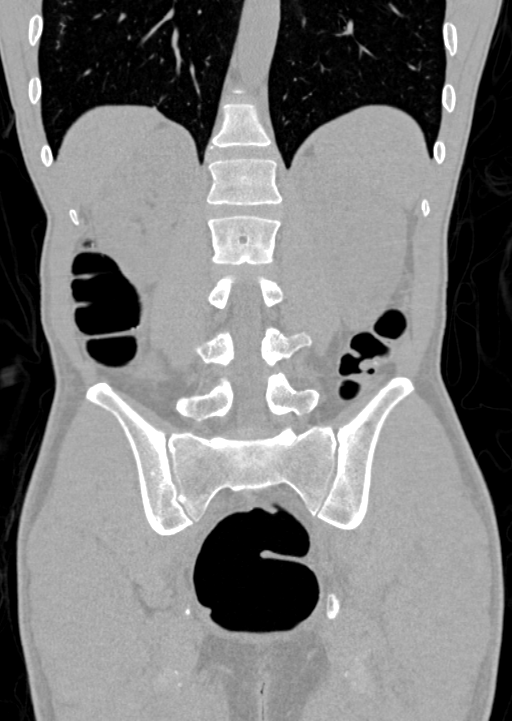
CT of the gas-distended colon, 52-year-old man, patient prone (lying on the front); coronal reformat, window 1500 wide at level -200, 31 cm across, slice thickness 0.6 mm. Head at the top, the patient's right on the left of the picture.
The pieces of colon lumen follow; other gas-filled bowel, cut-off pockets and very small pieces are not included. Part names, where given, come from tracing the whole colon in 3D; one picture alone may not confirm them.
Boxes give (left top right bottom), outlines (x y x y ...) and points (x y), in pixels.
6 separate pieces of colon lumen.
1. Ascending colon, on the patient's right: (72 253 139 334); 2.9 cm wide; filled with gas.
2. Cecum-ascending junction, on the patient's right: (87 336 135 365); 1.7 cm wide; gas-filled, no fluid.
3. Rectum near the sigmoid colon, near the midline: (194 508 318 631); 4.6 cm wide; gas-filled, no fluid.
4. Descending colon, on the patient's left: outline (364 332 367 332 378 340 386 348 386 351 382 354 376 354 371 358 364 358 360 360 357 364 360 372 342 374 340 372 340 366 343 356 350 355 355 359 360 358 361 353 351 347 351 342 354 336 363 334); 1.3 cm wide; gas-filled, no fluid.
5. Sigmoid-descending junction, on the patient's left: (340 381 357 398); 0.9 cm wide; gas-filled, no fluid.
6. Descending colon, on the patient's left: (375 310 405 338); 1.5 cm wide; gas only.